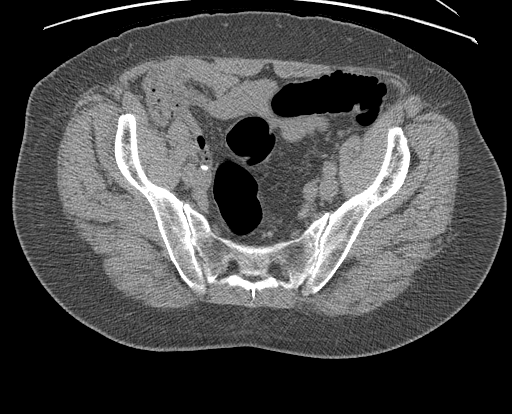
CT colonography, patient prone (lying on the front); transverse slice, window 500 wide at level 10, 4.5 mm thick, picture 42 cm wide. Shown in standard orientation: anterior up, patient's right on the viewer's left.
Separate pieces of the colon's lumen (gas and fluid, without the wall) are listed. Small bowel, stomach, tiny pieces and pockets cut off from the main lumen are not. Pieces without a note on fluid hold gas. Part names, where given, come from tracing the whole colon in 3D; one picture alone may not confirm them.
Positions are pixels; a box gives two corners and an outline is an SVG path.
Level: about 9 cm below the iliac crests. Colon lumen: 4 pieces.
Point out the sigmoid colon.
Near the midline, x1=214 y1=164 x2=260 y2=231, 3.3 cm wide; near the midline, outline M250 118L262 120L266 125L267 138L272 137L273 139L269 151L256 162L252 161L257 155L250 153L239 154L230 146L227 140L230 132L240 122Z, 2.8 cm wide; on the patient's left, outline M338 71L350 77L374 78L376 86L383 85L384 93L377 105L361 107V102L356 100L346 110H327V127L313 131L305 130L303 113L286 115L275 110L273 100L287 86L331 78Z, 3.0 cm wide, 10% of it is fluid, untagged (40 HU), up to 17 mm deep, fluid at x1=304 y1=111 x2=328 y2=131; on the patient's left, x1=358 y1=110 x2=376 y2=123, 0.8 cm wide.
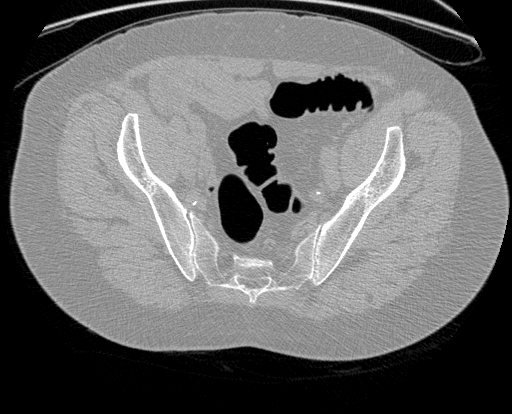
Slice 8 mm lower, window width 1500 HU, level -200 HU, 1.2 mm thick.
4 separate pieces of colon lumen.
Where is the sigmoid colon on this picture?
Sigmoid colon near the rectum, near the midline, x1=219 y1=175 x2=262 y2=241, 3.3 cm wide; near the midline, x1=229 y1=123 x2=276 y2=185, 3.0 cm wide; near the midline, x1=262 y1=181 x2=290 y2=211, 1.9 cm wide; on the patient's left, outline M339 74L353 82L362 83L369 92L371 103L362 107L363 103L359 99L351 110L344 104L335 110L331 103L326 109L317 106L310 111L306 107L300 115L291 117L279 115L272 109L270 101L280 84L291 82L307 85L319 79L322 82L327 77L334 80Z, 2.8 cm wide.
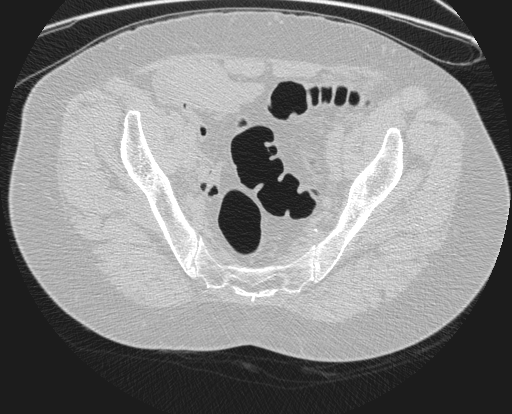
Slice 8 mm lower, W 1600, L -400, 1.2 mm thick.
Colon lumen: 7 pieces.
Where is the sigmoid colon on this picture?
Sigmoid colon near the rectum, near the midline, x1=219 y1=191 x2=260 y2=252, 3.3 cm wide; near the midline, outline M259 126L272 133V140L264 141L263 145L268 152L269 147L276 149L275 153H270V161L279 159L281 162L282 171L276 180L281 182L287 174L291 175L298 182L296 192L299 195L307 192L314 201L306 216L292 217L288 208L282 215L271 213L257 194L264 183L259 182L251 188L241 182L231 144L237 135Z, 2.8 cm wide; on the patient's left, x1=269 y1=82 x2=306 y2=118, 2.4 cm wide; on the patient's left, x1=311 y1=88 x2=318 y2=104, 0.6 cm wide; on the patient's left, x1=322 y1=88 x2=330 y2=101, 0.8 cm wide; on the patient's left, x1=335 y1=88 x2=346 y2=104, 0.8 cm wide; on the patient's left, x1=349 y1=92 x2=358 y2=104, 0.7 cm wide.